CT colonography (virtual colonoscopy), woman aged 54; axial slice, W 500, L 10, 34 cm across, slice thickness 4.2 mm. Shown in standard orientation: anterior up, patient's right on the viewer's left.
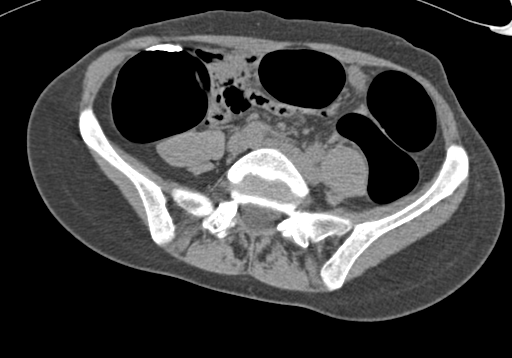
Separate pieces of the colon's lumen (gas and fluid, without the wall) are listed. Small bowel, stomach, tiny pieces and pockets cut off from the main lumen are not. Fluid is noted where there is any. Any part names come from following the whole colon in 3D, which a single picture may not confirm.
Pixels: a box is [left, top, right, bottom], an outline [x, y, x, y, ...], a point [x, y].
Patient prone (lying on the front): fluid settles along the front wall.
The slice lies about 3 cm below the iliac crests. Colon lumen: 5 pieces.
Ascending colon near the cecum, on the patient's right, at [113, 45, 206, 140]: 5.3 cm wide, a little fluid, tagged (1130 HU), up to 5 mm deep, fluid at [146, 45, 180, 52]. Cecum near the ascending colon, on the patient's right, at [196, 61, 207, 84]: 0.4 cm wide. Transverse colon, on the patient's left, at [260, 51, 343, 106]: 3.6 cm wide. Junction of the sigmoid and descending colon, on the patient's left, at outline [349, 115, 358, 115, 369, 121, 413, 162, 416, 180, 407, 191, 386, 201, 372, 197, 369, 191, 368, 157, 356, 141, 338, 128, 339, 122]: 3.0 cm wide. Transverse colon, on the patient's left, at [368, 72, 434, 149]: 3.4 cm wide.